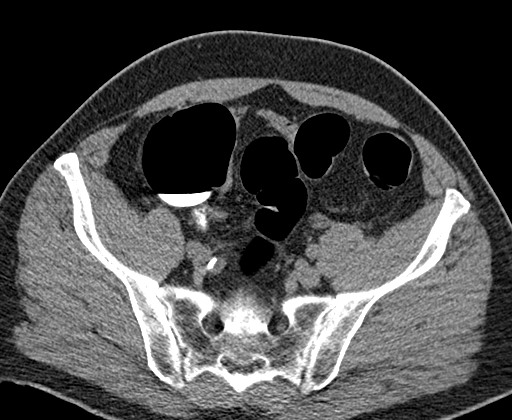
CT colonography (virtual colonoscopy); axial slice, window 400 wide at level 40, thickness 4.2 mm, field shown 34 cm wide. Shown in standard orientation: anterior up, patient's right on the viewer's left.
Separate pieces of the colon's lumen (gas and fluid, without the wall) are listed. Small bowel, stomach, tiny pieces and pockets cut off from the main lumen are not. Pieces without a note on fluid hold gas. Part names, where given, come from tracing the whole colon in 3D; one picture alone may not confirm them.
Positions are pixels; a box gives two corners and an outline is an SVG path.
Patient supine: fluid settles along the back wall.
Height: about 7 cm below the iliac crests. Colon lumen: 5 pieces.
Cecum, on the patient's right, at x1=145 y1=104 x2=234 y2=205: 4.8 cm wide, fluid fills about 10%, contrast-tagged, about 1030 HU, up to 11 mm deep, fluid at x1=158 y1=189 x2=208 y2=205. Sigmoid colon, near the midline, at outline M267 139H278L284 143L295 166L296 173L292 179L301 183L305 193L301 211L278 236L261 230L257 219L263 211L281 215L279 206L274 202L262 203L258 197L264 188L260 186L250 190L242 176L247 150L254 143Z: 3.1 cm wide. Rectosigmoid region, near the midline, at x1=252 y1=241 x2=267 y2=257: 0.7 cm wide. Sigmoid colon, on the patient's left, at x1=295 y1=115 x2=347 y2=176: 2.6 cm wide. Sigmoid colon, on the patient's left, at x1=364 y1=135 x2=408 y2=183: 2.2 cm wide.
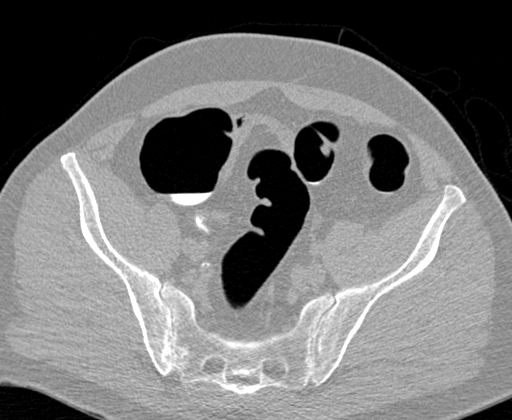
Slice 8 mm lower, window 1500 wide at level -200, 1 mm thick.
Colon lumen: 4 pieces.
Cecum, on the patient's right, at x1=140 y1=108 x2=231 y2=204: 5.2 cm wide, fluid fills about 5%, tagged bright, near 1060 HU, up to 9 mm deep, fluid at x1=164 y1=191 x2=210 y2=204. Sigmoid colon near the rectum, near the midline, at outline M265 150L280 151L289 158V168L305 186L309 203L300 228L276 265L247 301L236 304L224 288L223 260L247 233L265 235L251 218L258 206L270 207L272 202L256 192L261 178L248 175L252 159Z: 3.1 cm wide. Sigmoid colon, on the patient's left, at outline M318 122L333 125L337 130V136L335 140H331L319 130L313 129L322 142L318 146L320 152L325 158L329 157L332 152L333 158L327 172L320 179L308 180L297 166L294 156L295 141L302 129Z: 1.9 cm wide. Sigmoid colon, on the patient's left, at x1=368 y1=135 x2=407 y2=190: 2.2 cm wide.
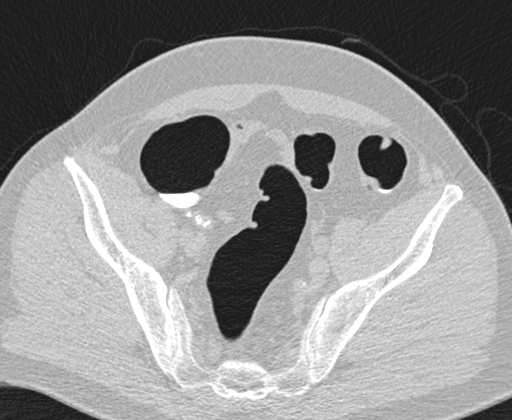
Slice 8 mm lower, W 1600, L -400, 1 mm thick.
4 separate pieces of colon lumen.
Cecum, on the patient's right, at x1=141 y1=116 x2=228 y2=208: 4.6 cm wide, fluid fills about 10%, tagged (1030 HU), up to 13 mm deep, fluid at x1=160 y1=190 x2=195 y2=208. Sigmoid colon near the rectum, near the midline, at outline M273 166L290 172L304 194V224L290 256L264 288L246 325L235 337H228L221 331L214 311L207 284L210 270L222 246L243 230L258 226L253 220L254 210L259 202L270 199L260 182Z: 3.9 cm wide. Sigmoid colon, on the patient's left, at x1=294 y1=133 x2=334 y2=188: 2.2 cm wide. Sigmoid colon, on the patient's left, at x1=359 y1=136 x2=405 y2=188: 2.1 cm wide, gas, with bright residue at its wall.